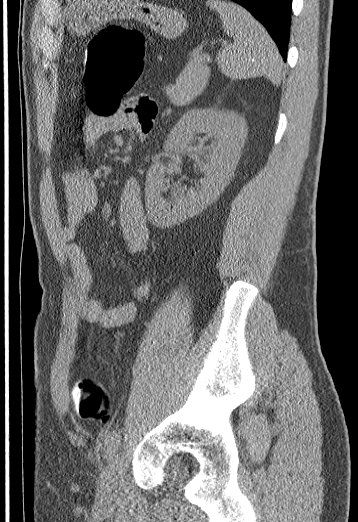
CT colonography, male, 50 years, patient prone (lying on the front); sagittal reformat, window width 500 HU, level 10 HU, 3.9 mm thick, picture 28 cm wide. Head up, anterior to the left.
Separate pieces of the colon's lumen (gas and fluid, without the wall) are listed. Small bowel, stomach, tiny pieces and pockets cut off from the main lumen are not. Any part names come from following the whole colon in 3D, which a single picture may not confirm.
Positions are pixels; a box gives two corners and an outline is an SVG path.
The plane lies 7 cm left of the midline. 2 separate pieces of colon lumen.
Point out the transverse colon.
x1=85 y1=28 x2=143 y2=114, 4.0 cm wide, gas-filled, no fluid.
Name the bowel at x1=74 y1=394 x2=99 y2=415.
Sigmoid colon, 1.1 cm wide, fluid fills about 25%, tagged bright, near 240 HU, up to 8 mm deep, fluid at x1=74 y1=397 x2=83 y2=410.